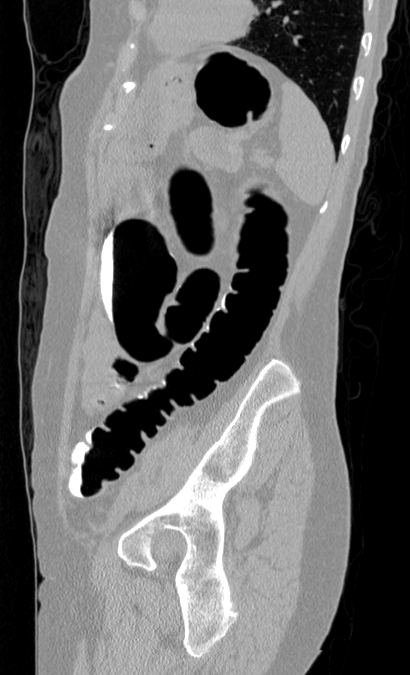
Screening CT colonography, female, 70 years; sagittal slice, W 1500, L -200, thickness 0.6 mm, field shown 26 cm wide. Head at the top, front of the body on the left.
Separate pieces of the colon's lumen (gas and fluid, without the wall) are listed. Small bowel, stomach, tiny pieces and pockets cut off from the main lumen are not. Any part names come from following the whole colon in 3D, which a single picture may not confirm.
Positions are pixels; a box gives two corners and an outline is an SVG path.
The fluid lies against the front wall of the bowel, so the patient is prone (face down).
The plane lies 7 cm left of the midline. 4 separate pieces of colon lumen.
1. Colon: outline M255 192L280 205L287 239L285 277L259 339L226 380H213L203 398L190 393V405L170 398L172 409L159 410L165 421L154 425V434L139 431L144 445L128 451L133 461L127 469L115 466L118 476L103 477L91 495H73L69 479L78 443L97 427L110 432L107 417L125 412L124 405L164 389L167 375L185 368L184 352L189 347L195 352V342L210 332L217 311L228 313L227 295L239 292L232 287L234 275L250 270L237 267L238 245L246 214L255 209L246 202Z; 3.0 cm wide; fluid fills about 5%, tagged (870 HU), fluid at x1=69 y1=431 x2=93 y2=497.
2. Colon: outline M130 219L143 220L156 229L176 267L173 287L163 296L153 323L164 338L168 334L167 309L181 304L176 298L187 278L199 269L211 270L218 276L216 298L201 327L185 343L171 338L167 353L152 360L134 358L120 343L101 293L104 242L112 230Z; 4.6 cm wide; fluid fills about 10%, tagged bright, near 1810 HU, up to 10 mm deep, fluid at x1=100 y1=230 x2=115 y2=322.
3. Colon: x1=169 y1=169 x2=212 y2=253; 2.5 cm wide; gas-filled, no fluid.
4. Colon: x1=195 y1=52 x2=269 y2=126; 3.9 cm wide; gas only.